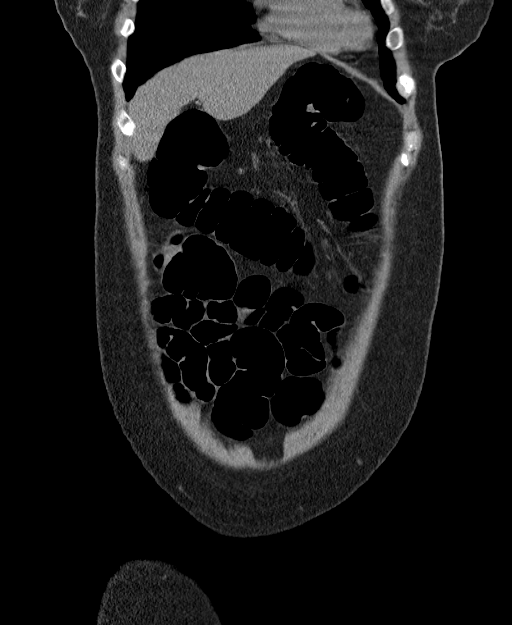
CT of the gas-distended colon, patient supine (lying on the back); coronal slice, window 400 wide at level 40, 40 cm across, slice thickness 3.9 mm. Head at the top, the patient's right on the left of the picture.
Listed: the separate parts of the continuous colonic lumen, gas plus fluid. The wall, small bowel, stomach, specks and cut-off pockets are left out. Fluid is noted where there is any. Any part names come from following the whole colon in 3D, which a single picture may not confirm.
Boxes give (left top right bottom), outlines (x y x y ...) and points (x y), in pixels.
8 separate pieces of colon lumen.
1. Right colic (hepatic) flexure, on the patient's right: outline (192 110 213 120 224 145 218 149 219 162 193 161 197 171 205 174 205 180 201 185 191 184 192 188 201 189 185 205 191 205 207 192 193 221 183 223 178 218 182 208 172 217 156 212 150 196 156 188 150 185 148 177 152 161 160 159 158 151 168 127); 3.7 cm wide.
2. Cecum, on the patient's right: (164 236 235 297); 3.7 cm wide.
3. Transverse colon, across the midline: outline (221 190 227 193 227 202 234 193 243 192 250 197 250 209 255 201 263 200 272 206 269 216 276 209 290 216 294 224 289 232 302 234 301 251 306 252 309 259 306 267 296 268 302 253 286 268 278 265 280 255 273 262 264 263 261 255 255 259 241 253 231 245 231 238 225 241 217 236 220 218 212 230 202 230 197 224 199 215 212 193); 3.6 cm wide.
4. Sigmoid colon, near the midline: outline (244 329 261 329 271 334 282 352 283 365 274 390 269 395 259 394 267 402 265 422 251 427 239 420 237 424 248 433 238 436 218 424 215 403 220 389 238 371 248 373 250 370 238 365 239 356 231 346 235 334); 3.1 cm wide.
5. Transverse colon near the splenic flexure, on the patient's left: outline (308 64 318 65 319 70 330 67 350 82 339 117 327 118 321 108 315 107 314 100 307 101 303 108 305 114 320 117 313 119 308 128 323 120 324 126 317 133 327 129 333 132 355 156 354 163 361 166 365 185 332 198 322 192 320 184 326 182 314 177 316 164 293 162 292 152 281 151 283 142 277 144 271 133 271 119 284 87); 3.0 cm wide.
6. Sigmoid colon, on the patient's left: (274 378 320 420); 2.7 cm wide.
7. Transverse colon, on the patient's left: outline (365 190 369 192 370 205 368 208 363 212 358 213 353 218 339 217 332 206 340 199 356 195 357 193); 1.6 cm wide.
8. Splenic flexure running into the transverse colon, on the patient's left: outline (354 91 358 93 362 104 360 112 357 116 350 118 347 117 345 114 348 109 349 102 351 100 352 93); 1.1 cm wide.